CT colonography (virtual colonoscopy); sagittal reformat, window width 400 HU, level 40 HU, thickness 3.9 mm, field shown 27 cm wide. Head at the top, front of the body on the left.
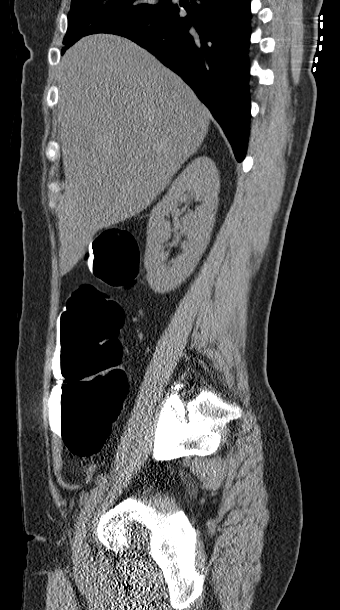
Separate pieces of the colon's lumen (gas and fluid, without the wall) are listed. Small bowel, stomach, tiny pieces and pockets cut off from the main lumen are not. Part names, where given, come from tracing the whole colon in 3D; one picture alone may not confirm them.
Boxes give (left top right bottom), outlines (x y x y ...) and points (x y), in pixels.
Position: prone, as the fluid layers on the anterior side.
The plane lies 5 cm right of the midline. Colon lumen: 3 pieces.
1. Cecum: (49 371 126 454); 4.7 cm wide; about 15% fluid, contrast-tagged, about 1470 HU, up to 13 mm deep, fluid at (49 384 64 435).
2. Ascending colon near the cecum: (53 287 123 381); 3.5 cm wide; fluid fills about 10%, tagged (1130 HU), fluid at (53 324 66 380).
3. Hepatic flexure: (88 231 137 285); 3.3 cm wide; about 5% fluid, tagged (790 HU), up to 7 mm deep, fluid at (88 249 96 268).